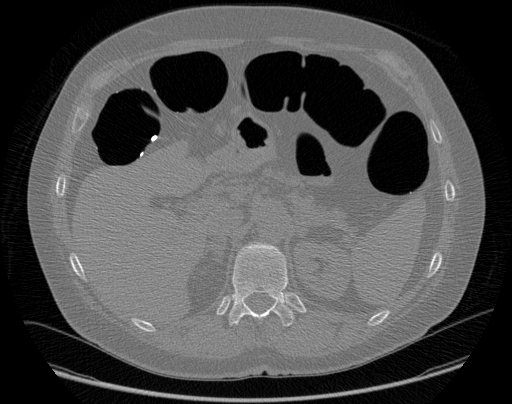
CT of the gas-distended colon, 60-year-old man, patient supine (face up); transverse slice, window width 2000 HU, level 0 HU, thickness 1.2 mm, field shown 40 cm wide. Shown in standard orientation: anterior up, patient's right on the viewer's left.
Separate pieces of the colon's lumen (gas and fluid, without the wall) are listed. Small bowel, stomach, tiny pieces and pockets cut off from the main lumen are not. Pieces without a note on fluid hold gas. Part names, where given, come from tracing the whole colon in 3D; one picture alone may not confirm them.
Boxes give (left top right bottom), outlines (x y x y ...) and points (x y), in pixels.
The slice lies about 13 cm above the iliac crests. 4 separate pieces of colon lumen.
1. Transverse colon, on the patient's right: (92 89 159 164); 4.2 cm wide; gas, with bright residue at its wall.
2. Transverse colon, on the patient's right: (150 52 227 111); 4.4 cm wide.
3. Transverse colon near the left colic (splenic) flexure, on the patient's left: outline (287 51 301 56 302 68 309 55 331 58 340 67 347 66 361 80 362 89 378 97 384 115 359 144 340 143 318 124 304 108 304 90 299 96 299 107 293 111 287 108 287 95 278 110 262 110 253 104 245 75 247 66 261 55); 4.6 cm wide.
4. Descending colon running into the left colic (splenic) flexure, on the patient's left: (368 112 428 194); 4.6 cm wide.
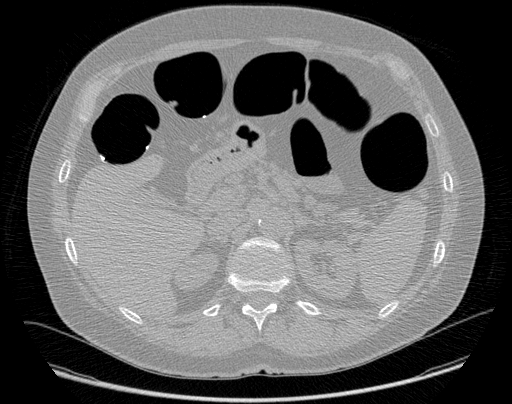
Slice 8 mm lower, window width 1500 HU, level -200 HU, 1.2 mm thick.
Colon lumen: 5 pieces.
1. Transverse colon, on the patient's right: (92 94 158 163); 4.1 cm wide; gas, with bright residue at its wall.
2. Transverse colon, on the patient's right: (154 52 222 117); 4.2 cm wide.
3. Transverse colon, near the midline: (234 52 305 115); 4.3 cm wide.
4. Transverse colon near the left colic (splenic) flexure, on the patient's left: outline (312 60 330 65 351 83 358 96 368 106 368 118 364 125 350 130 324 115 309 99 309 64); 3.2 cm wide.
5. Descending colon near the left colic (splenic) flexure, on the patient's left: (361 113 427 191); 5.0 cm wide.
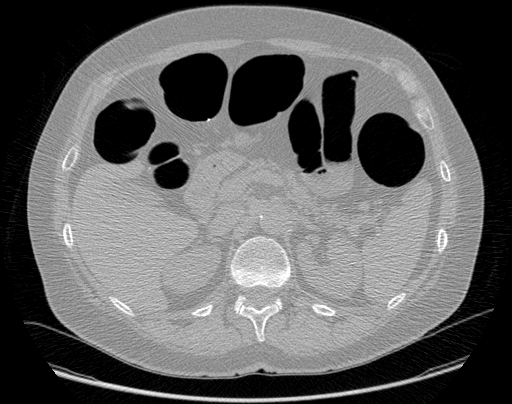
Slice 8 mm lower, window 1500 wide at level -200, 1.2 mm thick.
Colon lumen: 6 pieces.
1. Transverse colon, on the patient's right: (94 101 154 163); 3.6 cm wide.
2. Hepatic flexure, on the patient's right: (149 143 177 163); 1.3 cm wide.
3. Hepatic flexure, on the patient's right: (155 159 187 188); 2.0 cm wide.
4. Transverse colon, on the patient's right: (159 54 226 120); 4.7 cm wide.
5. Transverse colon, near the midline: (229 55 304 125); 4.6 cm wide.
6. Descending colon near the left colic (splenic) flexure, on the patient's left: (358 113 424 186); 4.8 cm wide.